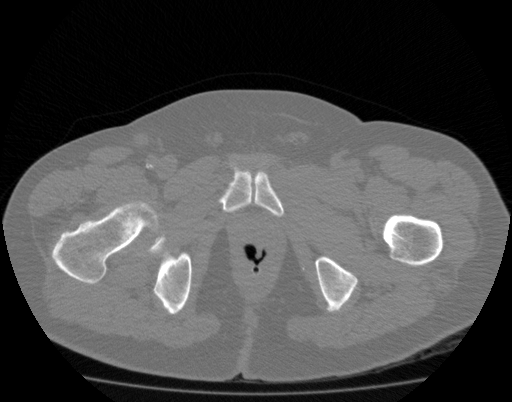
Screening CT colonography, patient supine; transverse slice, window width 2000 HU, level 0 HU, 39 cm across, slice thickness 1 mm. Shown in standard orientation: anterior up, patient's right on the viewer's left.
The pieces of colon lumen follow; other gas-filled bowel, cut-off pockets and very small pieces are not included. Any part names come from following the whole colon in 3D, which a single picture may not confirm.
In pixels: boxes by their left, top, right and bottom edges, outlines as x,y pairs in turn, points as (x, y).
Level: about 19 cm below the top of the iliac crests. The open lumen of the colon shows in one place.
1. Rectum, near the midline: (l=246, t=246, r=261, b=263); 0.7 cm wide; filled with gas.